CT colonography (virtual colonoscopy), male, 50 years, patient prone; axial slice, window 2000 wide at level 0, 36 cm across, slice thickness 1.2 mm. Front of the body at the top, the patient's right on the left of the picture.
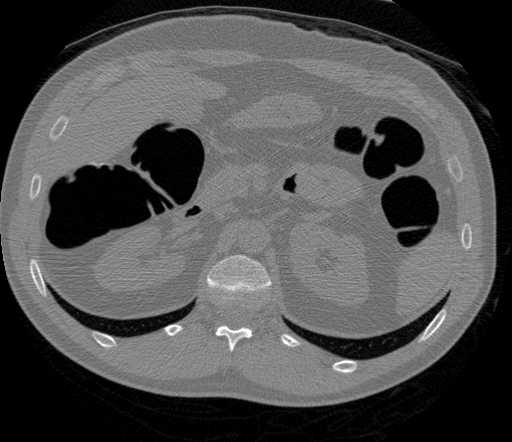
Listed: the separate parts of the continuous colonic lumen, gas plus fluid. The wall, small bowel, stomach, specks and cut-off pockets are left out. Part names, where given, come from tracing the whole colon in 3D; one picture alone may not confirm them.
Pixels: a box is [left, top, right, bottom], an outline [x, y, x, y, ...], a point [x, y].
Level: about 12 cm above the iliac crests. 6 separate pieces of colon lumen.
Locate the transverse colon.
On the patient's right, outline [160, 124, 168, 124, 163, 128, 168, 132, 177, 129, 192, 132, 203, 150, 195, 187, 190, 197, 181, 204, 154, 181, 150, 171, 141, 167, 140, 160, 134, 164, 131, 160, 138, 147, 135, 143, 138, 138], 3.9 cm wide, filled with gas; on the patient's left, [335, 127, 365, 152], 1.5 cm wide, gas-filled, no fluid; on the patient's left, outline [385, 118, 401, 120, 416, 130, 420, 135, 423, 151, 415, 162, 406, 166, 395, 163, 391, 173, 378, 178, 367, 174, 363, 163, 370, 141, 373, 140, 377, 147, 385, 139, 384, 133, 376, 132, 378, 123], 2.7 cm wide, gas-filled, no fluid.
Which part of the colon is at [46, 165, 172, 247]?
Right colic (hepatic) flexure running into the ascending colon, 4.3 cm wide, no fluid.
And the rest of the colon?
Descending colon, on the patient's left, [382, 176, 437, 227], 3.4 cm wide, filled with gas.
Descending colon, on the patient's left, outline [427, 228, 429, 229, 429, 231, 416, 243, 407, 246, 399, 241, 398, 234, 401, 232, 409, 232], 1.0 cm wide, no fluid.